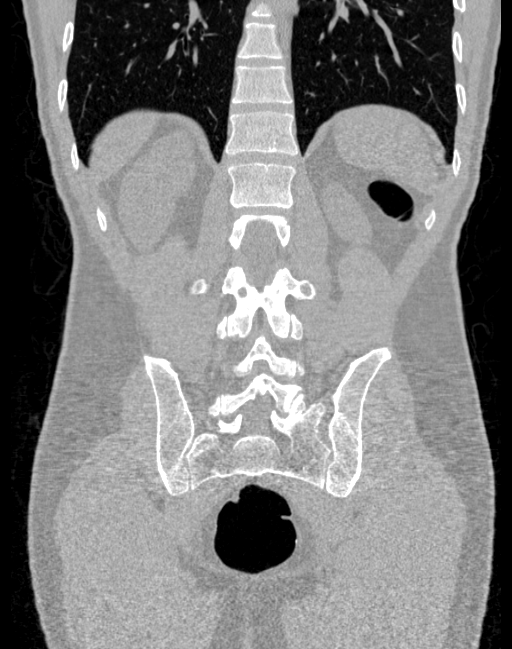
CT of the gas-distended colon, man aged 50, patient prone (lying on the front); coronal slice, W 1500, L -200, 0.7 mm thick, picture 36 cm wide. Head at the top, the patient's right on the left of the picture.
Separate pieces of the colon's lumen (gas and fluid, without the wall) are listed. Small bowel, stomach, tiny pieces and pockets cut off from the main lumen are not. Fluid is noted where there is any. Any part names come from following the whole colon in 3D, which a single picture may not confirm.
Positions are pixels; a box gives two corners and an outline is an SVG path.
The open lumen of the colon shows in 2 places.
1. Rectum near the sigmoid colon, near the midline: x1=215 y1=485 x2=295 y2=572; 4.8 cm wide.
2. Descending colon, on the patient's left: outline M378 181L397 185L407 193L412 204L408 209L409 211L411 210L408 218L401 220L406 213L405 211L397 216L387 214L377 201L372 198L369 190L370 184Z; 1.9 cm wide.